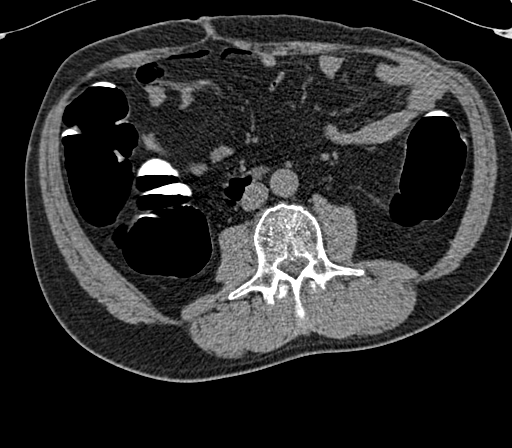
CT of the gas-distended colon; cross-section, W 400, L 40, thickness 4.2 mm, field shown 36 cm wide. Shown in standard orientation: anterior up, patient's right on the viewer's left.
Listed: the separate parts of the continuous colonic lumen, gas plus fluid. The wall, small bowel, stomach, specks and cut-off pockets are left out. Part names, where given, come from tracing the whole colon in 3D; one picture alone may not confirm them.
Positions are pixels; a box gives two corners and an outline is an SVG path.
Position: prone, as the fluid layers on the anterior side.
Height: about 4 cm above the top of the iliac crests. 5 separate pieces of colon lumen.
Loop of colon, on the patient's right, at x1=63 y1=87 x2=136 y2=225: 3.9 cm wide, gas, with bright residue at its wall. Loop of colon, on the patient's right, at x1=124 y1=207 x2=210 y2=276: 4.0 cm wide, filled with gas. Loop of colon, on the patient's right, at x1=140 y1=161 x2=175 y2=188: 1.8 cm wide, 55% of it is fluid, tagged (1070 HU), up to 12 mm deep, fluid at x1=140 y1=161 x2=175 y2=177. Loop of colon, on the patient's right, at outline M172 183H178L186 186L188 194L184 195L182 200L160 206L146 207L141 204L140 199L144 196H147L150 190Z: 1.4 cm wide, fluid fills about 50%, tagged (1070 HU), up to 11 mm deep, fluid at x1=149 y1=183 x2=188 y2=197. Loop of colon, on the patient's left, at x1=392 y1=112 x2=465 y2=223: 4.0 cm wide, under 5% fluid, contrast-tagged, about 720 HU, up to 4 mm deep, fluid at x1=425 y1=112 x2=446 y2=117.